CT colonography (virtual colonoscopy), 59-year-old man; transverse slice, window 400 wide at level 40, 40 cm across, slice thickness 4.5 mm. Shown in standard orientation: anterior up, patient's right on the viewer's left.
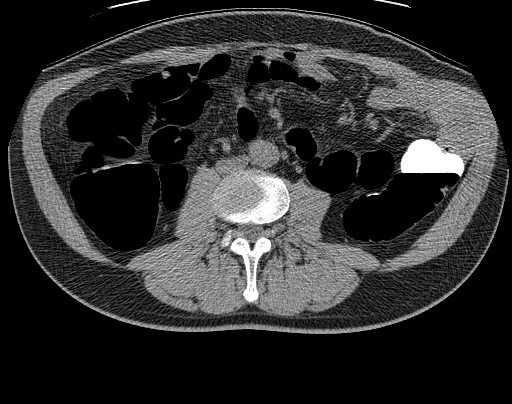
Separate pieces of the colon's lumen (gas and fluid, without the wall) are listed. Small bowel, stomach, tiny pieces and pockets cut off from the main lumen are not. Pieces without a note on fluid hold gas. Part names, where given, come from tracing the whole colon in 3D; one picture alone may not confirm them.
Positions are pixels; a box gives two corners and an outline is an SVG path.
Position: prone (face down), as the fluid layers on the anterior side.
Height: about 3 cm above the top of the iliac crests. Colon lumen: 4 pieces.
1. Transverse colon, on the patient's right: outline M114 92L125 98L126 104L132 112L131 100L135 102L137 105L135 106L140 110L137 112L140 113L135 117L137 120L135 118L131 121L127 120L123 125H114L112 128H104L97 133L84 136L73 131L69 123L77 108L89 103L94 114L100 120L101 117L93 99L105 93L114 94Z; 2.3 cm wide.
2. Ascending colon, on the patient's right: x1=71 y1=165 x2=158 y2=249; 4.9 cm wide.
3. Transverse colon, on the patient's right: x1=103 y1=137 x2=131 y2=150; 0.7 cm wide.
4. Descending colon, on the patient's left: outline M417 140L433 142L443 151L457 155L459 174L451 184L442 181L435 185L441 197L437 201L431 199L432 208L395 235L379 239L354 236L345 224L347 210L363 196H380L386 191L401 174L403 157Z; 3.5 cm wide; about 30% fluid, contrast-tagged, about 770 HU, up to 28 mm deep, fluid at x1=401 y1=140 x2=459 y2=175.
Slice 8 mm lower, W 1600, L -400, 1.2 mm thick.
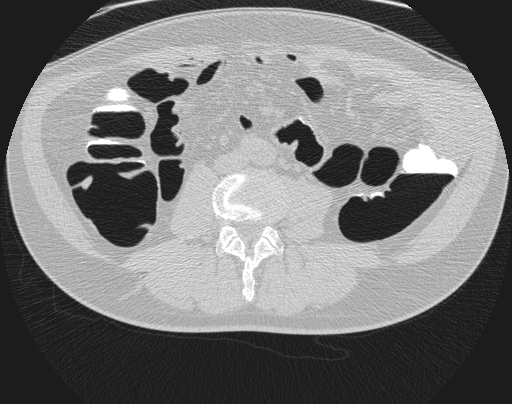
4 separate pieces of colon lumen.
1. Ascending colon, on the patient's right: x1=67 y1=162 x2=157 y2=246; 4.4 cm wide.
2. Ascending colon, on the patient's right: x1=88 y1=145 x2=140 y2=158; 1.0 cm wide; gas-filled; some tagged residue lies along the wall.
3. Ascending colon near the cecum, on the patient's right: x1=90 y1=104 x2=144 y2=137; 2.5 cm wide; 20% of it is fluid, tagged bright, near 700 HU, up to 8 mm deep, fluid at x1=94 y1=104 x2=136 y2=113.
4. Descending colon, on the patient's left: outline M420 144L428 146L437 158L443 157L455 165V174L437 197L393 234L367 241L345 236L339 224L342 207L352 197L364 202L378 196L385 198V192L392 189L391 183L404 173L406 154Z; 3.3 cm wide; 20% of it is fluid, tagged bright, near 780 HU, up to 25 mm deep, fluid at x1=404 y1=144 x2=455 y2=175.
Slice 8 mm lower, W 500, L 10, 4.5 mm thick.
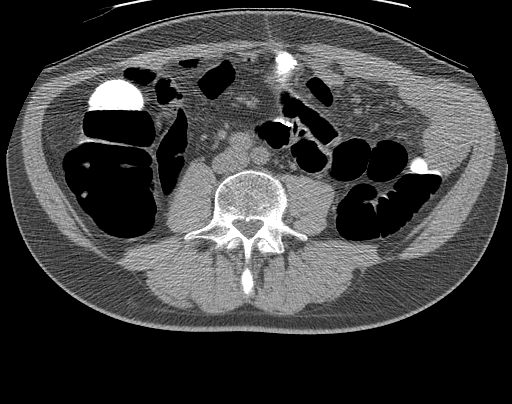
The open lumen of the colon shows in 4 places.
1. Ascending colon, on the patient's right: x1=65 y1=144 x2=155 y2=236; 4.6 cm wide.
2. Ascending colon near the cecum, on the patient's right: x1=84 y1=80 x2=153 y2=144; 4.1 cm wide; fluid fills about 40%, contrast-tagged, about 870 HU, up to 26 mm deep, fluid at x1=89 y1=80 x2=142 y2=112.
3. Descending colon, on the patient's left: x1=337 y1=185 x2=377 y2=239; 2.7 cm wide.
4. Descending colon, on the patient's left: outline M415 161H422L429 170L438 172V184L434 190L430 187L428 189L427 197L415 210H411L408 219L400 223L397 229L383 235L379 215L380 200L384 198L389 201L391 199L389 194L398 192L395 186L402 178L410 174Z; 2.4 cm wide; 15% of it is fluid, contrast-tagged, about 660 HU, up to 12 mm deep, fluid at x1=410 y1=161 x2=439 y2=176.